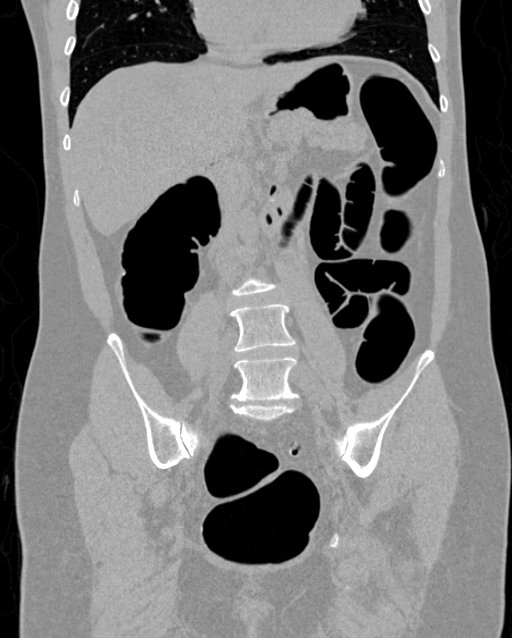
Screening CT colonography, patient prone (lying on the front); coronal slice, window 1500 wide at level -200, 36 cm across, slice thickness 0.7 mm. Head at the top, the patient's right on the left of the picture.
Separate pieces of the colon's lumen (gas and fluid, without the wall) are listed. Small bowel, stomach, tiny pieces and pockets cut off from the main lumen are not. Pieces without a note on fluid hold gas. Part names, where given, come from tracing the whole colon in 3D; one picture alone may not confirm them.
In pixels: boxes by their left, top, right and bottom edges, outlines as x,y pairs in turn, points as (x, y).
The open lumen of the colon shows in 6 places.
Hepatic flexure running into the ascending colon, on the patient's right, at (l=122, t=176, r=219, b=329): 4.8 cm wide. Rectum, across the midline, at (l=203, t=471, r=319, b=563): 5.2 cm wide. Rectosigmoid region, near the midline, at (l=205, t=435, r=277, b=496): 3.7 cm wide. Descending colon near the sigmoid colon, on the patient's left, at outline (386,295,402,304,412,322,413,338,398,367,387,377,370,382,359,374,356,360,362,343,367,341,365,330,379,315,379,302): 3.2 cm wide. Descending colon running into the left colic (splenic) flexure, on the patient's left, at outline (372,77,392,78,403,84,435,137,436,149,428,173,397,194,386,191,382,176,384,168,396,165,382,157,384,146,379,147,361,106,362,86): 3.8 cm wide. Transverse colon, on the patient's left, at (l=381, t=210, r=408, b=251): 1.8 cm wide.